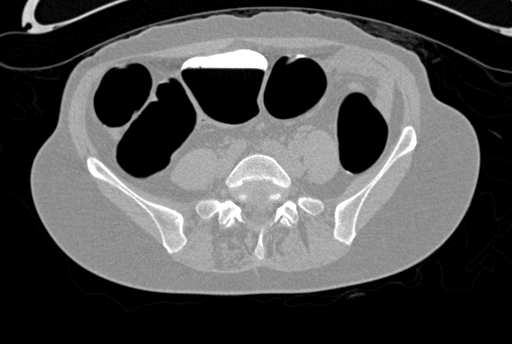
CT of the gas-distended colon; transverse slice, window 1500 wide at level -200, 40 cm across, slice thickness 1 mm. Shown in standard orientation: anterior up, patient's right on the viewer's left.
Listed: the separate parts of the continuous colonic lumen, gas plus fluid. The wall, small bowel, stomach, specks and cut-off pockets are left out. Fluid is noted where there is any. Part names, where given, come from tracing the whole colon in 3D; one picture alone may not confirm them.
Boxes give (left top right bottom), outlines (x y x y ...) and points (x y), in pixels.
Patient prone (face down): fluid settles along the front wall.
The slice lies about 2 cm below the iliac crests. The open lumen of the colon shows in 5 places.
1. Transverse colon, on the patient's right: (94 64 151 126); 3.5 cm wide.
2. Ascending colon, on the patient's right: outline (170 79 181 85 194 110 193 127 163 168 146 176 132 175 117 160 118 144 146 107 159 100 158 86 169 83); 4.0 cm wide.
3. Cecum, near the midline: (182 49 265 123); 5.0 cm wide; fluid fills about 25%, contrast-tagged, about 850 HU, up to 18 mm deep, fluid at (182 49 265 71).
4. Transverse colon, on the patient's left: (264 55 326 118); 3.9 cm wide.
5. Sigmoid-descending junction, on the patient's left: (338 93 387 172); 3.9 cm wide.